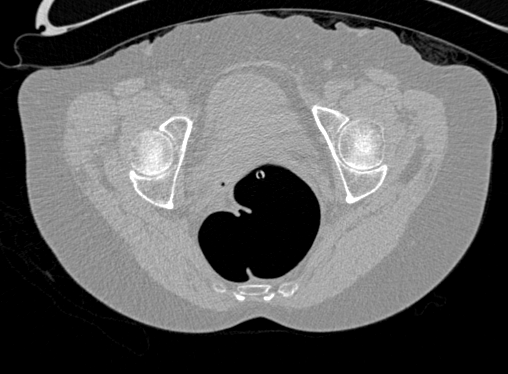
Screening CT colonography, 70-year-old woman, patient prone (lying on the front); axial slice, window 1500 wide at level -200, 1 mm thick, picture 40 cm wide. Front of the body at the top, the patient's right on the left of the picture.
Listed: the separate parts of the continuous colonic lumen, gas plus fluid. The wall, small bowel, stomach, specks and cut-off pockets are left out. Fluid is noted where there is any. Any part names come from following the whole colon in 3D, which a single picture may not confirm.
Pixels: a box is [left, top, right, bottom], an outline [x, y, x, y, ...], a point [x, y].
Level: about 12 cm below the iliac crests. The open lumen of the colon shows in one place.
1. Rectum near the sigmoid colon, across the midline: [198, 165, 319, 281]; 5.4 cm wide.